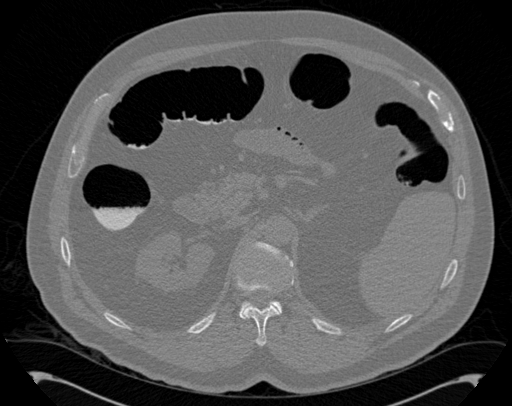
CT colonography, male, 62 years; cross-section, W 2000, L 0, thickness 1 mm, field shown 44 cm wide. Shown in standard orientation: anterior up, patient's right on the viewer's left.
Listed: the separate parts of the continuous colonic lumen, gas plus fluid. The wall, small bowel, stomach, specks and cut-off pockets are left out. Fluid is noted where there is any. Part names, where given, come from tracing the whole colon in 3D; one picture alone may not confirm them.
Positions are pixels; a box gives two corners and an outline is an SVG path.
Position: supine (lying on the back), as the fluid layers on the posterior side.
The slice lies about 13 cm above the iliac crests. Colon lumen: 4 pieces.
1. Ascending colon, on the patient's right: x1=83 y1=165 x2=149 y2=230; 4.7 cm wide; 30% of it is fluid, tagged bright, near 430 HU, up to 22 mm deep, fluid at x1=93 y1=205 x2=144 y2=230.
2. Transverse colon running into the right colic (hepatic) flexure, on the patient's right: outline M226 66L239 70L247 85L246 68L255 69L262 78L259 98L241 118L234 119L227 112L218 121L212 117L200 120L195 113L186 116L184 110L182 118H169L162 111L157 137L139 145L126 143L111 131L112 109L140 81L168 71Z; 4.3 cm wide; gas-filled; some tagged residue lies along the wall.
3. Transverse colon, on the patient's left: x1=290 y1=54 x2=349 y2=108; 4.0 cm wide.
4. Descending colon, on the patient's left: outline M389 103H400L412 109L428 126L433 139L446 153L447 165L442 179H422L412 185L411 179L403 178L406 175L398 172L397 174L399 167L424 151L402 133L396 124L377 123L378 110Z; 2.5 cm wide.